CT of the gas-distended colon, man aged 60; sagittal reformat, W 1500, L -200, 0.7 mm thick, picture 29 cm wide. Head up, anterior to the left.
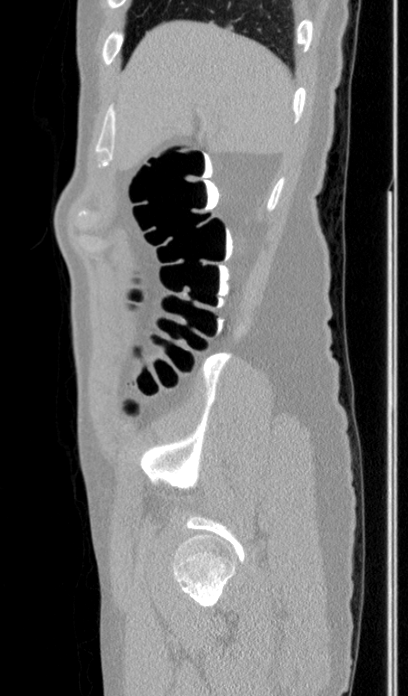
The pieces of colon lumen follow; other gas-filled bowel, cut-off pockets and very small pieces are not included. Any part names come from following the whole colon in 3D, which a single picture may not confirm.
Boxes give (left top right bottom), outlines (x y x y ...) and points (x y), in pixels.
The fluid lies against the posterior wall of the bowel, so the patient is supine.
The plane lies 11 cm right of the midline. The open lumen of the colon shows in 6 places.
Colon at outline (173 148 206 153 211 164 217 202 189 210 209 214 196 228 216 218 231 238 228 259 198 260 227 271 226 293 214 294 220 306 193 299 187 284 177 291 166 287 162 266 185 260 162 262 157 250 173 236 150 243 145 234 157 227 142 230 133 212 149 203 132 202 133 179 151 166 151 158): 4.3 cm wide, about 10% fluid, tagged bright, near 970 HU, fluid at (199 153 218 209), (222 227 232 260), (216 265 228 294) and (216 298 222 306). Colon at outline (144 369 148 371 157 386 157 390 150 394 146 394 143 392 139 387 137 381 138 377 143 372): 1.1 cm wide, gas-filled, no fluid. Colon at outline (153 337 164 340 169 345 174 345 189 352 192 357 192 364 190 369 182 370 179 368 167 354 167 344 165 344 163 341 162 343 156 343 156 340): 1.3 cm wide, gas only. Colon at (155 360 176 386): 1.1 cm wide, gas-filled, no fluid. Colon at outline (162 319 174 322 180 326 187 327 194 335 205 341 205 347 199 349 192 347 188 343 188 341 179 334 176 338 172 337 167 331 159 326 158 322): 0.9 cm wide, gas-filled, no fluid. Colon at outline (170 297 175 297 184 302 190 302 193 307 212 313 216 319 222 321 220 330 216 330 212 335 208 335 194 326 190 327 188 325 188 320 183 315 177 312 168 311 163 307 163 301): 1.5 cm wide, about 10% fluid, tagged bright, near 570 HU, up to 6 mm deep, fluid at (215 317 222 331).